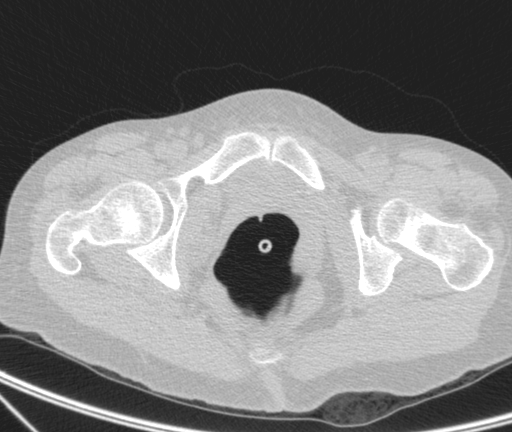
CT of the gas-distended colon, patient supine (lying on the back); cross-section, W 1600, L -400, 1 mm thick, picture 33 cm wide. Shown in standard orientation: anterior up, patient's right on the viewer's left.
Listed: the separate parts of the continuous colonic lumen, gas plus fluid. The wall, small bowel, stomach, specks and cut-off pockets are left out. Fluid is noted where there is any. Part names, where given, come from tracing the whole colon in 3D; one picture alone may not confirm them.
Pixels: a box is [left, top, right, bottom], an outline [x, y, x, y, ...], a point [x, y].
Height: about 14 cm below the iliac crests. One piece of colon lumen.
1. Rectum, near the midline: outline [267, 214, 285, 216, 298, 234, 286, 262, 293, 280, 291, 287, 259, 314, 232, 298, 229, 287, 217, 277, 214, 268, 233, 232, 250, 218, 256, 217, 261, 223]; 4.2 cm wide.